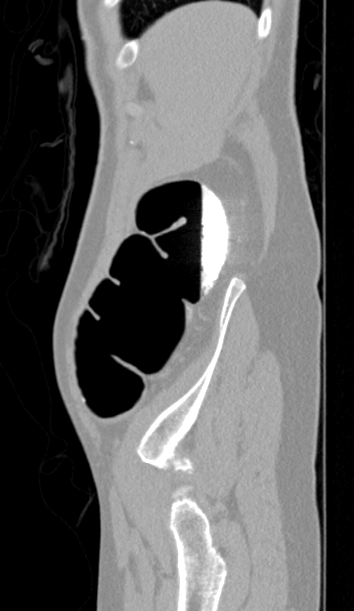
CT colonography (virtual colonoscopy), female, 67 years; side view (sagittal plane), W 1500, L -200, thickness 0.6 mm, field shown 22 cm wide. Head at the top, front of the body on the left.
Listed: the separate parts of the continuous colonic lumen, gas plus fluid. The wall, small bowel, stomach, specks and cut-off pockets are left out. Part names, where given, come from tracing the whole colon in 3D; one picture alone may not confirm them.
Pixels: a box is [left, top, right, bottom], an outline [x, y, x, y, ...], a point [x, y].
The fluid lies against the back wall of the bowel, so the patient is supine.
The plane lies 10 cm right of the midline. Colon lumen: one piece.
1. Stretch from the hepatic flexure to the cecum: outline [183, 180, 205, 184, 221, 201, 226, 222, 234, 224, 227, 229, 223, 263, 206, 294, 195, 302, 180, 299, 190, 317, 156, 372, 145, 373, 109, 354, 138, 375, 143, 387, 130, 408, 101, 417, 87, 404, 77, 375, 80, 318, 88, 311, 101, 319, 89, 302, 106, 278, 121, 284, 110, 268, 127, 238, 146, 237, 161, 258, 169, 257, 155, 238, 188, 219, 180, 216, 149, 234, 137, 226, 137, 209, 151, 189]; 5.2 cm wide; about 10% fluid, tagged bright, near 2280 HU, up to 22 mm deep, fluid at [199, 184, 234, 295] and [184, 306, 190, 319].